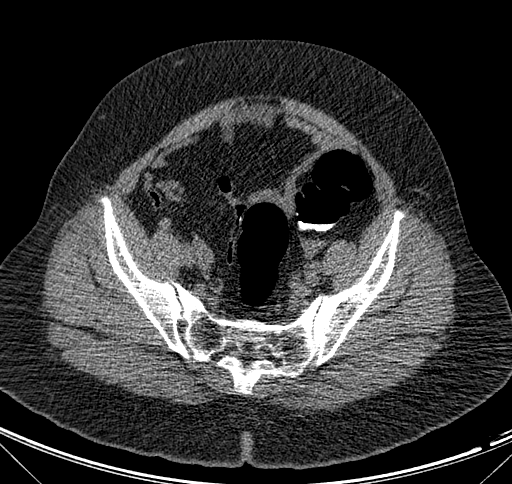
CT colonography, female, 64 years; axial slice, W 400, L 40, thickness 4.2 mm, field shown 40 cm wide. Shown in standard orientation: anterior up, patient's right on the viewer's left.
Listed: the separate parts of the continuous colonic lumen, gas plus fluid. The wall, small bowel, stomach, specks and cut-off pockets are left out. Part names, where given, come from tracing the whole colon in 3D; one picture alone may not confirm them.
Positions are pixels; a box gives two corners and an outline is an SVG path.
Position: supine, as the fluid layers on the posterior side.
Height: about 6 cm below the top of the iliac crests. 2 separate pieces of colon lumen.
Colon, near the midline, at x1=238 y1=205 x2=287 y2=302: 3.3 cm wide, no fluid. Colon, on the patient's left, at outline M334 151L346 152L350 159L356 157L361 162L369 179L368 188L357 198L351 194V187L340 183L338 187L347 198L346 212L339 214L325 230L302 227L299 224L301 213L297 196L302 200L308 198L305 191L308 184L318 192L323 190L314 180V170L321 158Z: 2.7 cm wide, about 5% fluid, tagged (670 HU), up to 8 mm deep, fluid at x1=299 y1=220 x2=332 y2=230.
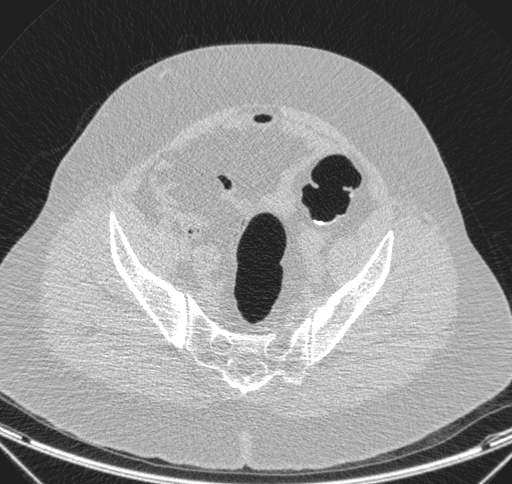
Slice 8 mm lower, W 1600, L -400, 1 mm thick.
2 separate pieces of colon lumen.
Colon, near the midline, at x1=234 y1=214 x2=285 y2=322: 3.4 cm wide, gas only. Colon, on the patient's left, at outline M333 155L345 157L360 179L354 187L341 186L343 191L348 192V203L344 212L336 213L326 224H317L314 222L315 217L312 216L311 208L303 202V188L310 185L317 189L320 186L312 178L313 170L322 160Z: 2.5 cm wide, a little fluid, tagged (630 HU), up to 5 mm deep, fluid at x1=314 y1=219 x2=328 y2=224.
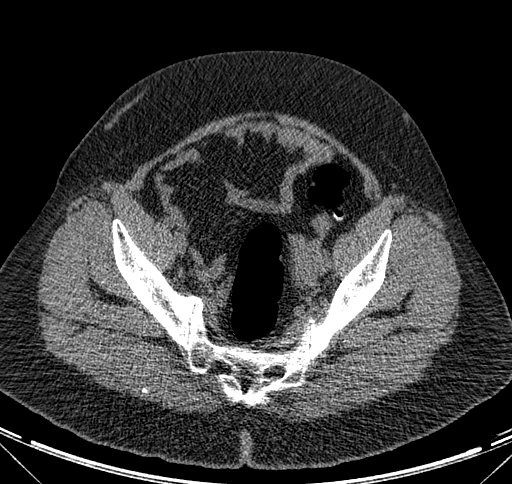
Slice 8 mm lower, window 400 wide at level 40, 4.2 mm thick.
Colon lumen: 2 pieces.
Colon, near the midline, at x1=233 y1=227 x2=281 y2=336: 3.4 cm wide, no fluid. Colon, on the patient's left, at x1=311 y1=168 x2=343 y2=201: 1.8 cm wide, gas-filled, no fluid.